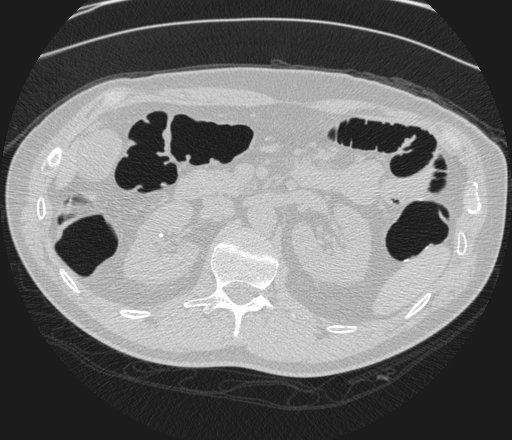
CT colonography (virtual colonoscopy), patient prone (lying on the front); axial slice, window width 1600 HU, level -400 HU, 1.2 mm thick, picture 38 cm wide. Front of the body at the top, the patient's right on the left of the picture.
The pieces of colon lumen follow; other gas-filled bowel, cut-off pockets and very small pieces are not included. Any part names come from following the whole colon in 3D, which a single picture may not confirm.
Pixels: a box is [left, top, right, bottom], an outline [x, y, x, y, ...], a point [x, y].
Height: about 12 cm above the iliac crests. The open lumen of the colon shows in 4 places.
| Part | Side | Place | Width | Content |
| --- | --- | --- | --- | --- |
| right colic (hepatic) flexure running into the ascending colon | on the patient's right | outline [96, 215, 103, 218, 117, 243, 111, 255, 97, 264, 90, 273, 82, 275, 60, 256, 55, 245, 70, 225] | 3.5 cm | gas only |
| transverse colon | on the patient's right | outline [154, 112, 162, 112, 166, 116, 165, 127, 161, 131, 163, 151, 157, 150, 155, 154, 168, 158, 162, 162, 164, 166, 170, 163, 175, 165, 176, 177, 172, 183, 161, 181, 160, 187, 148, 191, 139, 191, 144, 188, 140, 183, 124, 188, 118, 184, 115, 172, 119, 162, 129, 156, 128, 150, 137, 144, 129, 137, 130, 130, 139, 121, 150, 124, 147, 116] | 2.6 cm | gas only |
| transverse colon | on the patient's right | [171, 115, 252, 164] | 2.7 cm | gas only |
| descending colon | on the patient's left | [386, 202, 447, 259] | 3.0 cm | gas-filled, no fluid |